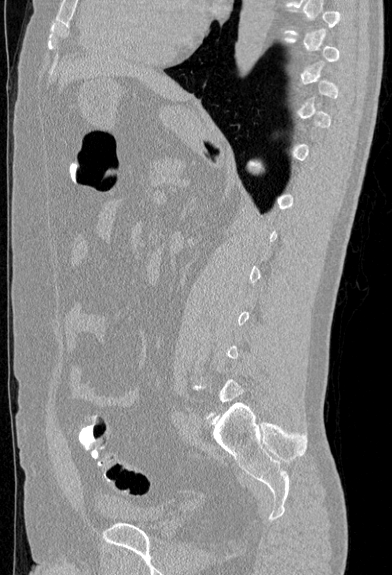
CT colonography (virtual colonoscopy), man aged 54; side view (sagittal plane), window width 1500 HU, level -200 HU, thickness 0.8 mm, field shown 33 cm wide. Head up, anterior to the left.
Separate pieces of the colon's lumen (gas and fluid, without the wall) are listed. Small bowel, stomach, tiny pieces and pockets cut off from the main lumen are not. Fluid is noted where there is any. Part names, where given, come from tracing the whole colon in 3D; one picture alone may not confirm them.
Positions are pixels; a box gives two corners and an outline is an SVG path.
Patient prone (lying on the front): fluid settles along the front wall.
The plane lies 2 cm left of the midline. The open lumen of the colon shows in 3 places.
| Part | Place | Width | Content |
| --- | --- | --- | --- |
| transverse colon | x1=70 y1=131 x2=117 y2=190 | 2.8 cm | about 10% fluid, tagged bright, near 880 HU, up to 8 mm deep, fluid at x1=70 y1=158 x2=79 y2=180 |
| sigmoid colon | outline M90 416L95 417L93 425H101L102 423L104 425V430L99 436L93 438L94 445H85L81 442L79 436L84 426L85 419Z | 1.5 cm | fluid fills about 75%, tagged bright, near 980 HU, up to 14 mm deep, fluid at x1=79 y1=416 x2=95 y2=445 |
| sigmoid colon | outline M117 464L120 466V472L125 469L129 472L132 471L135 474L139 473L144 476L149 484L147 490L142 493L135 494L131 493L128 487L125 489L118 488L116 486L115 479L108 477L107 480L103 476V472L108 471Z | 1.6 cm | a trace of fluid |